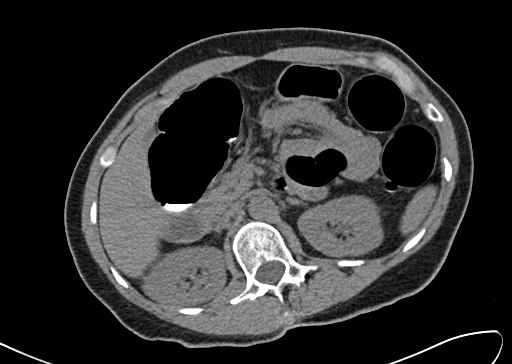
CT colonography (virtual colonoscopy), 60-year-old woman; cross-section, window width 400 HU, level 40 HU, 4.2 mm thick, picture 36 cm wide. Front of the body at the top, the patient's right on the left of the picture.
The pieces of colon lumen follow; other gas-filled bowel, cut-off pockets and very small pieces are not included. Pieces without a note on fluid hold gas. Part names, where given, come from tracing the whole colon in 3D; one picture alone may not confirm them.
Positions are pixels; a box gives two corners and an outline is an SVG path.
Patient supine: fluid settles along the back wall.
The slice lies about 11 cm above the iliac crests. 3 separate pieces of colon lumen.
| Part | Side | Place | Width | Content |
| --- | --- | --- | --- | --- |
| right colic (hepatic) flexure running into the ascending colon | on the patient's right | x1=150 y1=80 x2=240 y2=210 | 4.4 cm | a little fluid, tagged (610 HU), up to 7 mm deep, fluid at x1=164 y1=201 x2=192 y2=210 |
| transverse colon | on the patient's left | x1=349 y1=77 x2=402 y2=129 | 3.5 cm | gas |
| descending colon | on the patient's left | x1=384 y1=128 x2=433 y2=182 | 3.2 cm | gas |